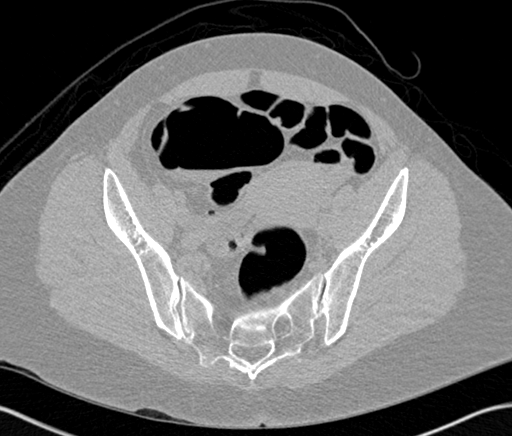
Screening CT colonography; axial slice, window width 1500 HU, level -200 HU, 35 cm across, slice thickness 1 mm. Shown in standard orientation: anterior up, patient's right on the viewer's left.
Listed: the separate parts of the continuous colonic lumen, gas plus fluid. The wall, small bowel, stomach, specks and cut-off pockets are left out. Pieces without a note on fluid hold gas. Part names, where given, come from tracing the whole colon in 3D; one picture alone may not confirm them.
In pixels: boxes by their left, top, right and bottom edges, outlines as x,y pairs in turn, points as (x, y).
The fluid lies against the back wall of the bowel, so the patient is supine (lying on the back).
Level: about 7 cm below the top of the iliac crests. 3 separate pieces of colon lumen.
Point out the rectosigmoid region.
Near the midline, (l=239, t=229, r=305, b=294), 2.6 cm wide.
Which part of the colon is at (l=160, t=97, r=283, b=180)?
Upper cecum or lowest ascending colon, 4.9 cm wide, fluid fills about 10%, untagged (20 HU), fluid at (l=173, t=165, r=264, b=180).
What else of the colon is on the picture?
Ascending colon near the cecum, on the patient's right, (l=152, t=121, r=162, b=149), 0.7 cm wide.